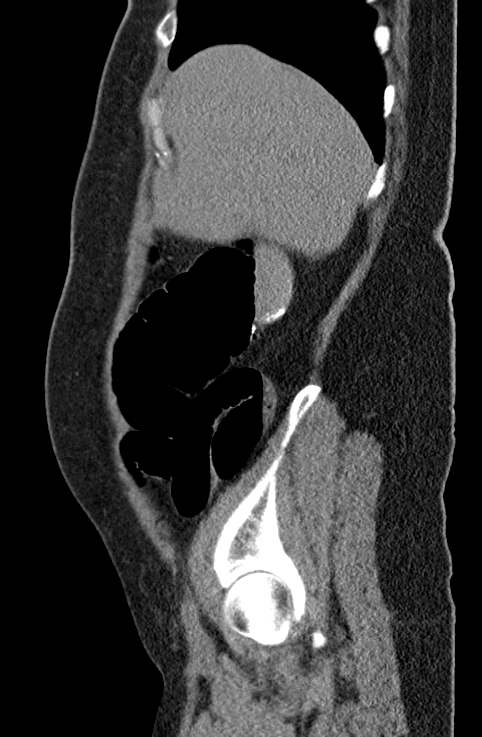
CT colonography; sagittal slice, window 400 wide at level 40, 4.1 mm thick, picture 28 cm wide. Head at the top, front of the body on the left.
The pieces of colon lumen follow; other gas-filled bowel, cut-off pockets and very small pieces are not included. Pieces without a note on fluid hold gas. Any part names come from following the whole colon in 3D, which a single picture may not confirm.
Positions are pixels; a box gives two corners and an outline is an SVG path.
Patient supine (face up): fluid settles along the back wall.
The plane lies 10 cm right of the midline. Colon lumen: one piece.
Stretch from the ascending colon to the cecum at outline M257 243L270 244L288 263L294 292L285 312L272 327L262 329L250 340L247 337L245 346L236 354L227 351L222 369L206 377L195 391L151 376L152 381L178 394L184 411L170 434L138 428L125 413L116 387V349L127 326L135 315L148 325L149 319L140 312L142 304L156 292L169 295L170 281L188 274L208 252L229 248L246 259Z: 5.4 cm wide, fluid fills about 15%, not tagged, about 70 HU, up to 28 mm deep, fluid at x1=247 y1=243 x2=294 y2=340.